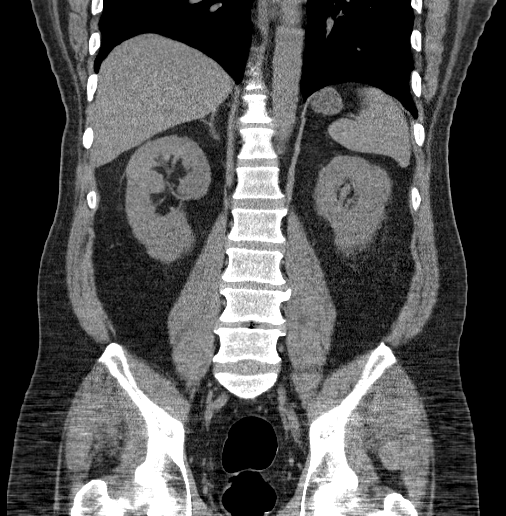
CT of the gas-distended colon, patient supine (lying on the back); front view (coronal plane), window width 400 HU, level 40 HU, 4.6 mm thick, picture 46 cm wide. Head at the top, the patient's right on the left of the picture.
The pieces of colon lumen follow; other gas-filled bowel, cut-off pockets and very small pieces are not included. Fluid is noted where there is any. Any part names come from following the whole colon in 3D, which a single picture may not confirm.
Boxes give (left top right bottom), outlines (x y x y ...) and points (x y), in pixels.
The open lumen of the colon shows in 2 places.
1. Rectum near the sigmoid colon, near the midline: (223 418 276 471); 4.2 cm wide.
2. Rectum, near the midline: (224 472 274 515); 3.4 cm wide.